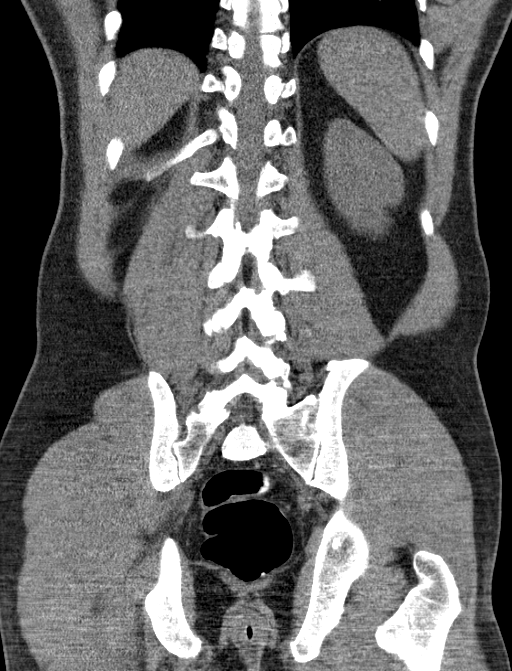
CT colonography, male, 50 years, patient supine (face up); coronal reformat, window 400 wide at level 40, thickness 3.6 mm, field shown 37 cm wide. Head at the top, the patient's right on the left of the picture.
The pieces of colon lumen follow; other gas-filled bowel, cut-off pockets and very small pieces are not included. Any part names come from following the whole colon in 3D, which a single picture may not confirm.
In pixels: boxes by their left, top, right and bottom edges, outlines as x,y pairs in turn, points as (x, y).
The open lumen of the colon shows in 2 places.
Rectum, near the midline, at (l=203, t=501, r=291, b=578): 4.8 cm wide, no fluid. Upper rectum or lowest sigmoid colon at outline (241,471,258,473,260,481,256,490,232,492,220,501,206,503,204,491,211,480,225,472): 1.6 cm wide, gas, with bright residue at its wall.